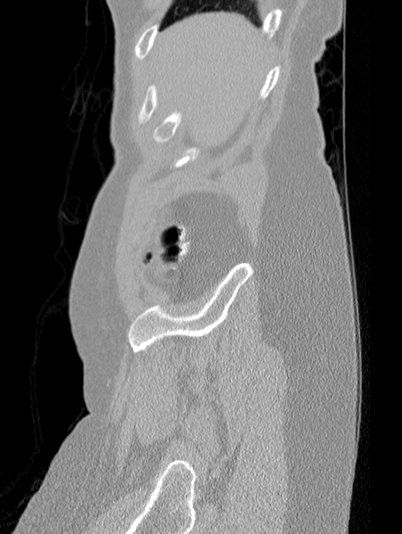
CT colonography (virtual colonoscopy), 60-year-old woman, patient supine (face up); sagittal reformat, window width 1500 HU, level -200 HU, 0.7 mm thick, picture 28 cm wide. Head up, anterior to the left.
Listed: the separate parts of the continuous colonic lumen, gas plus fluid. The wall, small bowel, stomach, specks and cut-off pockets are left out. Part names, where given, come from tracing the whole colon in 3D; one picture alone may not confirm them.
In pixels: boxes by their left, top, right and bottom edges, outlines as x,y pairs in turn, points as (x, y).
The plane lies 11 cm right of the midline. Colon lumen: one piece.
1. Ascending colon: (l=164, t=228, r=182, b=255); 0.9 cm wide; filled with gas.